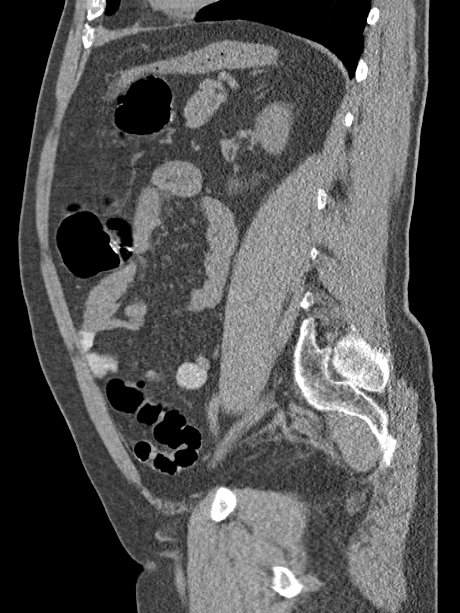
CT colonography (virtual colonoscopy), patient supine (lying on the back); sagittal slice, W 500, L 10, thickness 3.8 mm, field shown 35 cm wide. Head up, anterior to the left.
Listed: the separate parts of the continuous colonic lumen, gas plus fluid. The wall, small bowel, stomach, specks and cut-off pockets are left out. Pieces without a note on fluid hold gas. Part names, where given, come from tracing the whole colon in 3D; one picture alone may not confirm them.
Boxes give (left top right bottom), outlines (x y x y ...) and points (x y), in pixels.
The plane lies 5 cm left of the midline. 7 separate pieces of colon lumen.
1. Transverse colon: (58 213 117 276); 3.3 cm wide.
2. Sigmoid colon: (108 382 139 410); 1.6 cm wide.
3. Transverse colon: (116 77 169 133); 3.0 cm wide.
4. Sigmoid colon: (135 442 148 458); 0.9 cm wide.
5. Sigmoid colon: (139 406 157 422); 1.1 cm wide.
6. Sigmoid colon: outline (171 412 174 412 174 416 182 417 183 423 178 427 180 432 189 427 195 429 199 436 197 447 192 449 195 457 187 464 180 464 176 456 178 452 186 452 189 449 189 444 186 441 183 440 173 447 168 441 160 440 155 435 155 428 163 423 166 419 166 415); 1.5 cm wide.
7. Sigmoid colon: (156 455 174 470); 0.7 cm wide.